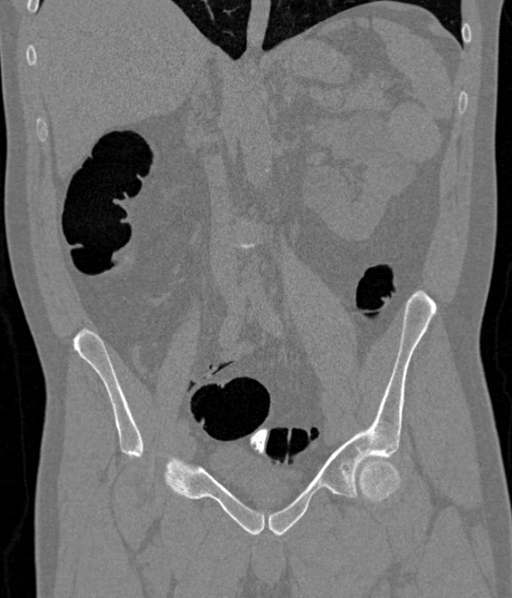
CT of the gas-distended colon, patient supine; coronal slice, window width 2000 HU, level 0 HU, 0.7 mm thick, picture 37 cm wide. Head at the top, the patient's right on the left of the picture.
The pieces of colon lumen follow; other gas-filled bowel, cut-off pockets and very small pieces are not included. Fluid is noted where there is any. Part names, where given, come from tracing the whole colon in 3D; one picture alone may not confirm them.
Pixels: a box is [left, top, right, bottom], an outline [x, y, x, y, ...], a point [x, y].
4 separate pieces of colon lumen.
| Part | Side | Place | Width | Content |
| --- | --- | --- | --- | --- |
| right colic (hepatic) flexure running into the ascending colon | on the patient's right | outline [113, 131, 130, 131, 142, 138, 151, 153, 151, 162, 145, 175, 135, 174, 141, 184, 137, 193, 130, 196, 122, 191, 122, 198, 111, 199, 125, 212, 118, 222, 129, 226, 128, 240, 111, 253, 109, 260, 113, 265, 97, 273, 86, 273, 76, 266, 71, 254, 72, 249, 84, 245, 69, 243, 64, 233, 64, 206, 74, 175, 93, 157, 99, 140] | 3.9 cm | gas |
| sigmoid colon near the rectum | near the midline | [191, 378, 269, 440] | 3.7 cm | gas-filled; some tagged residue lies along the wall |
| sigmoid colon | on the patient's left | [266, 429, 308, 460] | 1.5 cm | gas-filled; some tagged residue lies along the wall |
| junction of the sigmoid and descending colon | on the patient's left | [357, 266, 393, 309] | 2.1 cm | gas |